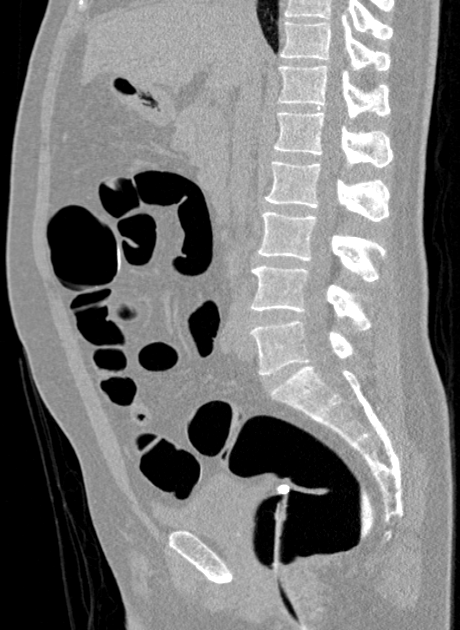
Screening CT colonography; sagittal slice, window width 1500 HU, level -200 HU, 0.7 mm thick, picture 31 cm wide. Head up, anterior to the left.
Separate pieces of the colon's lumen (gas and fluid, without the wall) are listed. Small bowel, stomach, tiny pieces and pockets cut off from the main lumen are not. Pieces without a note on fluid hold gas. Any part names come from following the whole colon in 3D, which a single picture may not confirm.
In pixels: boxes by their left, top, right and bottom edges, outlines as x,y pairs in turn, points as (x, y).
Position: supine (lying on the back), as the fluid layers on the posterior side.
The plane lies in the midline. The open lumen of the colon shows in 6 places.
Transverse colon at (l=47, t=205, r=120, b=287): 4.3 cm wide, under 5% fluid, tagged bright, near 630 HU, up to 3 mm deep, fluid at (l=116, t=250, r=120, b=266). Sigmoid colon at (l=138, t=434, r=154, b=448): 0.6 cm wide. Sigmoid colon at outline (162,439,171,444,176,451,182,449,192,455,199,466,198,477,184,498,178,498,174,490,161,489,140,469,143,455): 2.8 cm wide. Sigmoid colon at (l=188, t=401, r=230, b=456): 2.6 cm wide. Rectum near the sigmoid colon at outline (255,416,269,416,301,429,341,460,355,479,358,491,367,494,372,510,367,535,346,550,296,555,287,563,282,561,281,537,290,492,323,496,332,490,326,486,299,485,289,476,280,477,273,471,244,477,233,472,229,467,232,449,246,422): 4.0 cm wide, about 5% fluid, contrast-tagged, about 470 HU, up to 10 mm deep, fluid at (l=358, t=492, r=372, b=539). Rectum at outline (276,496,279,496,280,498,275,504,274,511,272,512,272,518,274,520,272,561,269,564,265,564,260,561,255,550,255,531,257,531,258,519,256,516,263,501): 1.3 cm wide, gas-filled; some tagged residue lies along the wall.